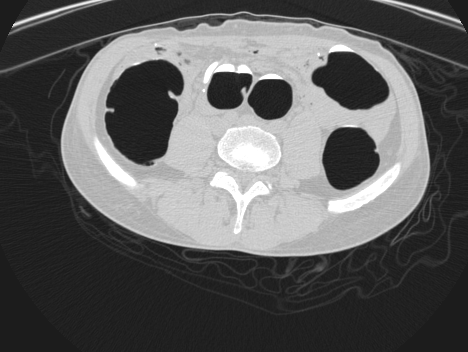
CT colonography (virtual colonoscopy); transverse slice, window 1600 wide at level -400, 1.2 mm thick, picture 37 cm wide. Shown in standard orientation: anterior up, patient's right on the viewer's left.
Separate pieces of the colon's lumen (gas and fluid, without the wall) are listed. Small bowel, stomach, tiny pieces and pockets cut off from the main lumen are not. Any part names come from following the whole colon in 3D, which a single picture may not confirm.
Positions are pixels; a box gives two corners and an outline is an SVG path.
Patient prone (face down): fluid settles along the front wall.
Height: about 1 cm below the top of the iliac crests. Colon lumen: 5 pieces.
1. Ascending colon, on the patient's right: x1=105 y1=60 x2=182 y2=164; 4.7 cm wide; filled with gas.
2. Sigmoid colon, near the midline: x1=208 y1=63 x2=251 y2=108; 2.5 cm wide; about 20% fluid, tagged (1300 HU), up to 12 mm deep, fluid at x1=209 y1=63 x2=250 y2=77.
3. Sigmoid colon, near the midline: x1=248 y1=74 x2=291 y2=118; 3.2 cm wide; 5% of it is fluid, tagged bright, near 1260 HU, up to 5 mm deep, fluid at x1=261 y1=74 x2=282 y2=79.
4. Sigmoid colon, on the patient's left: outline M336 45L353 50L354 54L381 76L388 90L382 101L366 108H349L313 81V73L328 63L329 51Z; 3.9 cm wide; 5% of it is fluid, tagged (1180 HU), up to 7 mm deep, fluid at x1=329 y1=45 x2=353 y2=53.
5. Junction of the sigmoid and descending colon, on the patient's left: x1=323 y1=128 x2=378 y2=189; 4.0 cm wide; gas-filled, no fluid.